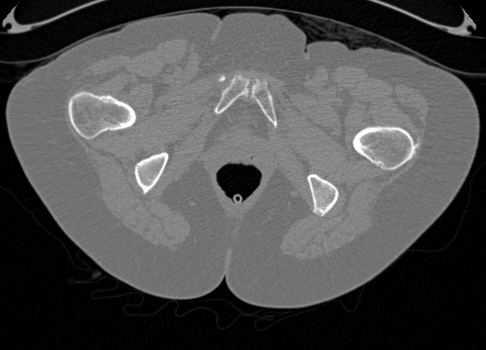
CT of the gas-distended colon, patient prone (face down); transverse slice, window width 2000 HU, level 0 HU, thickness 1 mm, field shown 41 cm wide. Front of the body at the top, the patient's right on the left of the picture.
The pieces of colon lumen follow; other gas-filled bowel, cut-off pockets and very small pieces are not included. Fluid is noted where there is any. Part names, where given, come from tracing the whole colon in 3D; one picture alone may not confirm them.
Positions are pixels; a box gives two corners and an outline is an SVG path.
The slice lies about 18 cm below the iliac crests. The open lumen of the colon shows in one place.
1. Rectum, near the midline: x1=217 y1=164 x2=260 y2=199; 2.4 cm wide.